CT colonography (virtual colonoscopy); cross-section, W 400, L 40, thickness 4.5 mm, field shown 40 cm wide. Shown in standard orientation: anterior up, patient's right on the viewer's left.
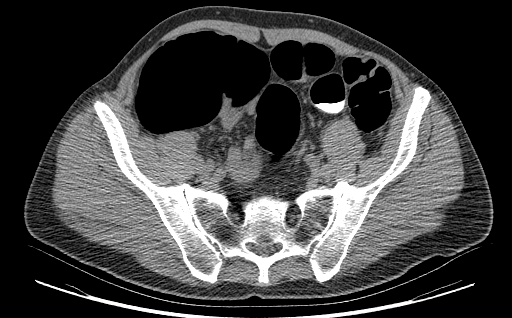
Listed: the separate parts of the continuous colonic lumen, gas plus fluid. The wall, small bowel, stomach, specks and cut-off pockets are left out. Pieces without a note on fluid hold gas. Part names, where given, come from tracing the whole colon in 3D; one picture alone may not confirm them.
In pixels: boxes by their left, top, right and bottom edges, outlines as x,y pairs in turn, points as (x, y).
The fluid lies against the posterior wall of the bowel, so the patient is supine (lying on the back).
Level: about 7 cm below the iliac crests. Colon lumen: 7 pieces.
| Part | Side | Place | Width | Content |
| --- | --- | --- | --- | --- |
| cecum near the ascending colon | on the patient's right | (l=137, t=32, r=268, b=130) | 6.1 cm | gas |
| sigmoid colon near the rectum | near the midline | (l=257, t=85, r=298, b=152) | 3.2 cm | gas |
| sigmoid colon | near the midline | (l=272, t=42, r=300, b=78) | 2.1 cm | gas |
| sigmoid colon | on the patient's left | (l=308, t=44, r=333, b=74) | 1.9 cm | gas |
| sigmoid colon | on the patient's left | (l=312, t=75, r=344, b=111) | 2.4 cm | about 25% fluid, contrast-tagged, about 710 HU, up to 10 mm deep, fluid at (l=316, t=99, r=344, b=111) |
| sigmoid colon | on the patient's left | outline (349,59,357,59,364,66,366,66,372,60,374,64,367,71,360,72,354,79,349,82,345,78,344,69,344,64) | 1.3 cm | gas |
| sigmoid colon | on the patient's left | outline (379,68,387,73,389,85,386,88,378,89,376,93,379,96,388,93,389,108,380,123,373,128,365,129,360,127,357,122,359,118,352,113,361,105,360,103,356,102,350,105,349,99,352,89,371,80) | 2.1 cm | gas |